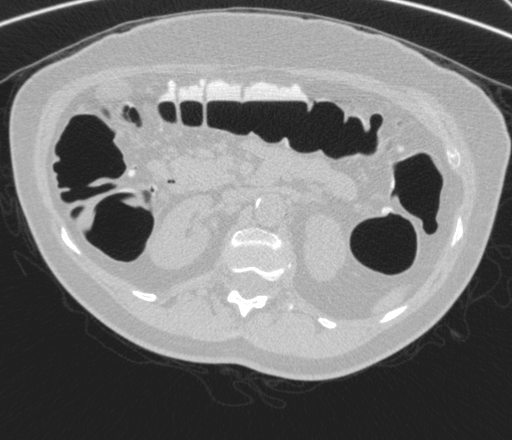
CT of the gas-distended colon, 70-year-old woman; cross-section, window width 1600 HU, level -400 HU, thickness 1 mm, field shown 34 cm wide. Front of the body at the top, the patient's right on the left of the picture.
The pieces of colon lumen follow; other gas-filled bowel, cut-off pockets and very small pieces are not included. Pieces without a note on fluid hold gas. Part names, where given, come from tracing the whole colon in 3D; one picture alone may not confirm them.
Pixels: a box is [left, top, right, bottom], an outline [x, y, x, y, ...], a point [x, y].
Patient prone: fluid settles along the front wall.
Height: about 10 cm above the top of the iliac crests. The open lumen of the colon shows in 7 places.
| Part | Side | Place | Width | Content |
| --- | --- | --- | --- | --- |
| transverse colon running into the right colic (hepatic) flexure | on the patient's right | [54, 115, 124, 201] | 3.6 cm | gas |
| ascending colon near the right colic (hepatic) flexure | on the patient's right | [86, 194, 152, 260] | 3.5 cm | gas |
| transverse colon | on the patient's right | [159, 83, 176, 120] | 1.0 cm | fluid fills about 50%, contrast-tagged, about 260 HU, up to 14 mm deep, fluid at [159, 83, 176, 103] |
| transverse colon | on the patient's right | [180, 79, 203, 125] | 1.6 cm | 50% of it is fluid, tagged bright, near 260 HU, up to 17 mm deep, fluid at [180, 79, 203, 103] |
| transverse colon | near the midline | outline [211, 79, 241, 86, 268, 83, 289, 88, 299, 84, 308, 113, 315, 104, 331, 103, 342, 112, 344, 124, 355, 118, 365, 133, 371, 129, 372, 116, 378, 115, 381, 121, 375, 131, 375, 146, 369, 152, 335, 157, 321, 148, 297, 150, 287, 136, 267, 141, 253, 130, 237, 133, 211, 126, 205, 100, 205, 83] | 3.5 cm | 25% of it is fluid, contrast-tagged, about 240 HU, up to 18 mm deep, fluid at [205, 79, 305, 104] |
| descending colon | on the patient's left | [351, 214, 415, 273] | 3.7 cm | gas |
| transverse colon near the splenic flexure | on the patient's left | outline [419, 154, 429, 158, 441, 179, 434, 215, 436, 227, 429, 233, 424, 228, 423, 220, 405, 208, 399, 195, 393, 193, 396, 186, 397, 164] | 3.0 cm | gas |